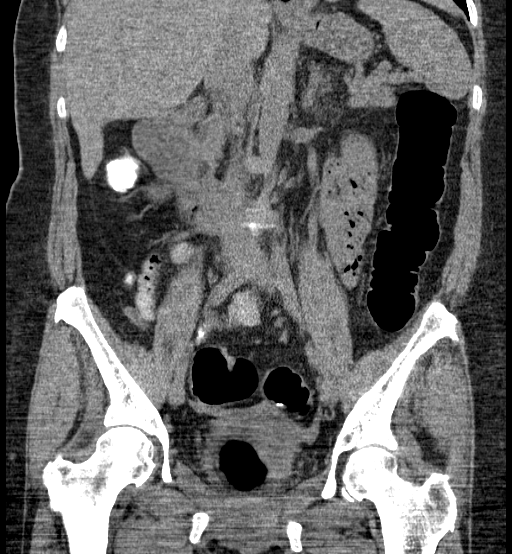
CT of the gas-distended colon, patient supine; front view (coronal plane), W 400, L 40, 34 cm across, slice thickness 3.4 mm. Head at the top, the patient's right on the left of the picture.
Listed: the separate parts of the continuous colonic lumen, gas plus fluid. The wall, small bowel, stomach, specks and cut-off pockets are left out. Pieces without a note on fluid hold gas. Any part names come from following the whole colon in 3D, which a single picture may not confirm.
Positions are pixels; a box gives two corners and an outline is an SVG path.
The open lumen of the colon shows in 5 places.
Ascending colon near the right colic (hepatic) flexure, on the patient's right, at x1=107 y1=158 x2=136 y2=190: 1.8 cm wide, filled with fluid, tagged (930 HU). Sigmoid colon, on the patient's right, at x1=193 y1=350 x2=255 y2=402: 2.3 cm wide. Rectum, near the midline, at x1=224 y1=445 x2=262 y2=483: 1.9 cm wide. Sigmoid colon, near the midline, at outline M281 369L289 371L291 375L298 378L299 391L306 390V399L303 404L297 408L291 406L292 399L279 401L274 396L268 395L267 393V383L270 377L275 371Z: 1.9 cm wide. Stretch from the junction of the sigmoid and descending colon to the left colic (splenic) flexure, on the patient's left, at outline M409 94H430L423 96L436 106H450L455 115L449 126L444 159L436 164L441 170L440 194L422 205L434 214L437 236L432 247L421 249L423 259L419 264L403 270L415 276V283L402 289L412 298V310L398 328L388 329L377 322L368 299L375 290L372 284L379 236L395 229V224L388 220V210L401 141L402 126L397 112L402 98Z: 3.2 cm wide.